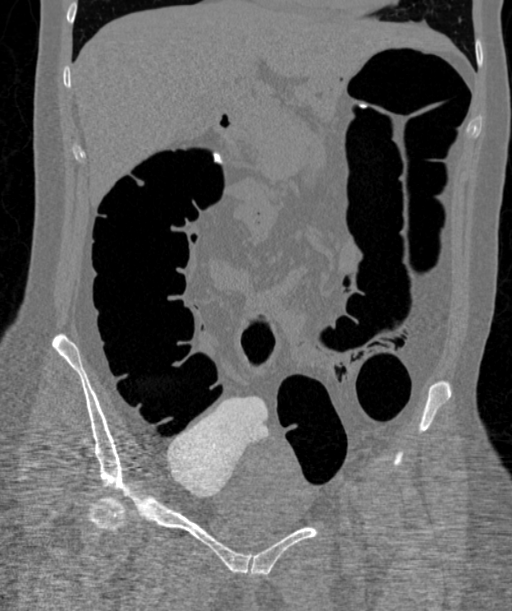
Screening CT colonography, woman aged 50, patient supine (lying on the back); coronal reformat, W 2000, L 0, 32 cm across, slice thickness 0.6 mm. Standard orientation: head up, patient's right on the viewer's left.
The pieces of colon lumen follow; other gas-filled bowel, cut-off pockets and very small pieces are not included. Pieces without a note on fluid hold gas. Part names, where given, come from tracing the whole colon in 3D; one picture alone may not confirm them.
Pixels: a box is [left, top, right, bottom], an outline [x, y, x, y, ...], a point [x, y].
The open lumen of the colon shows in 7 places.
| Part | Side | Place | Width | Content |
| --- | --- | --- | --- | --- |
| ascending colon near the hepatic flexure | on the patient's right | outline [194, 148, 210, 152, 223, 187, 217, 201, 204, 208, 190, 200, 197, 210, 194, 220, 185, 216, 183, 225, 169, 226, 185, 233, 188, 258, 174, 269, 183, 274, 184, 290, 166, 299, 181, 300, 193, 319, 189, 340, 175, 342, 189, 350, 170, 365, 180, 367, 202, 353, 216, 371, 208, 389, 220, 385, 221, 392, 184, 428, 162, 435, 158, 427, 174, 417, 145, 419, 143, 404, 131, 405, 117, 388, 128, 372, 115, 375, 110, 368, 94, 303, 93, 231, 96, 218, 107, 217, 99, 205, 117, 181, 129, 176, 143, 186, 135, 167, 156, 153] | 5.3 cm | gas, with bright residue at its wall |
| cecum | near the midline | outline [249, 397, 258, 397, 264, 403, 267, 437, 257, 439, 255, 448, 242, 454, 236, 470, 218, 493, 191, 493, 171, 471, 171, 450, 183, 436, 198, 430, 234, 399] | 3.9 cm | fluid-filled, almost no gas, contrast-tagged, about 520 HU |
| sigmoid colon | near the midline | [241, 323, 274, 363] | 1.9 cm | gas |
| sigmoid colon | on the patient's left | [278, 375, 346, 484] | 3.3 cm | gas |
| transverse colon | on the patient's left | outline [355, 107, 372, 108, 390, 121, 390, 139, 402, 165, 397, 177, 402, 194, 402, 225, 398, 234, 402, 239, 401, 263, 409, 281, 410, 301, 405, 317, 394, 320, 391, 328, 379, 329, 361, 345, 341, 351, 327, 346, 321, 335, 327, 328, 335, 329, 341, 316, 357, 320, 347, 312, 347, 302, 354, 293, 366, 295, 357, 283, 364, 254, 347, 221, 350, 168, 346, 136, 356, 118] | 3.4 cm | a trace of fluid |
| descending colon running into the left colic (splenic) flexure | on the patient's left | outline [402, 48, 440, 57, 459, 75, 470, 93, 466, 113, 454, 128, 456, 134, 446, 155, 424, 159, 443, 163, 446, 176, 440, 192, 433, 195, 443, 210, 438, 252, 433, 266, 424, 271, 417, 271, 410, 260, 405, 129, 410, 119, 448, 99, 401, 114, 348, 92, 350, 80, 373, 56] | 4.0 cm | gas |
| sigmoid-descending junction | on the patient's left | [356, 353, 410, 420] | 3.4 cm | gas |